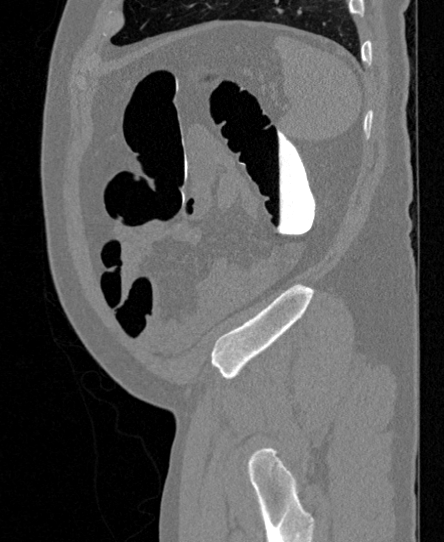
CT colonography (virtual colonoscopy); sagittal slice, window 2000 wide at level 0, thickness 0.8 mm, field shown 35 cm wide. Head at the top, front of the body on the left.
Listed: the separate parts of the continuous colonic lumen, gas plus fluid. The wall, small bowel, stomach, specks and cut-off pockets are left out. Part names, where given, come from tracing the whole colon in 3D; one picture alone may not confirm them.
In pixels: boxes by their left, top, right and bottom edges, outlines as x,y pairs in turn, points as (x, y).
Patient supine (lying on the back): fluid settles along the posterior wall.
The plane lies 11 cm left of the midline. Colon lumen: 2 pieces.
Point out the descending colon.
Outline (224,81,234,83,239,92,245,90,252,95,261,114,269,120,262,129,279,129,296,149,314,200,309,229,279,229,265,205,270,197,261,193,247,165,239,160,241,152,229,148,229,139,221,130,227,121,216,123,210,104,213,91), 4.1 cm wide, fluid fills about 35%, tagged (1240 HU), up to 30 mm deep, fluid at (l=276, t=129, r=314, b=230).
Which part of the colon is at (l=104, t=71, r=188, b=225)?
Transverse colon near the splenic flexure, 4.3 cm wide, under 5% fluid, contrast-tagged, about 920 HU, up to 4 mm deep, fluid at (l=184, t=162, r=188, b=179).